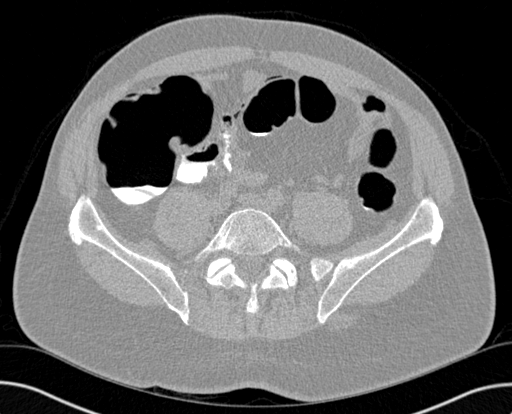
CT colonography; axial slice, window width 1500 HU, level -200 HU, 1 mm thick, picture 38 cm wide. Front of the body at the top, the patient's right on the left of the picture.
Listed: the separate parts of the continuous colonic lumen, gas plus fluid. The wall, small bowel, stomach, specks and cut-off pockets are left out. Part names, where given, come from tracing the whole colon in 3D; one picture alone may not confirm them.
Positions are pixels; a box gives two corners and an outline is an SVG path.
Patient supine: fluid settles along the posterior wall.
The slice lies about 3 cm below the iliac crests. The open lumen of the colon shows in 5 places.
1. Cecum near the ascending colon, on the patient's right: outline M173 76L194 80L210 99L208 131L192 145L182 143L179 135H172L167 142L174 154L168 187L144 202L126 203L112 191L107 166L99 157L102 125L107 120L113 129L117 126L110 114L116 103L157 95L162 91L160 85Z; 4.9 cm wide; 10% of it is fluid, contrast-tagged, about 840 HU, up to 16 mm deep, fluid at x1=112 y1=184 x2=168 y2=204.
2. Sigmoid colon, near the midline: x1=243 y1=79 x2=294 y2=136; 2.8 cm wide; under 5% fluid, contrast-tagged, about 860 HU, up to 4 mm deep, fluid at x1=254 y1=132 x2=266 y2=136.
3. Sigmoid colon, on the patient's left: x1=299 y1=76 x2=334 y2=121; 2.5 cm wide; gas only.
4. Junction of the sigmoid and descending colon, on the patient's left: x1=359 y1=173 x2=394 y2=210; 2.2 cm wide; no fluid.
5. Junction of the sigmoid and descending colon, on the patient's left: x1=370 y1=129 x2=395 y2=166; 1.8 cm wide; filled with gas.